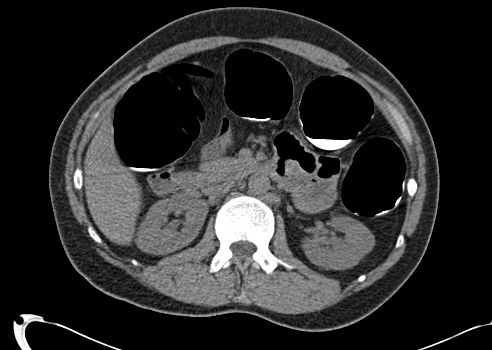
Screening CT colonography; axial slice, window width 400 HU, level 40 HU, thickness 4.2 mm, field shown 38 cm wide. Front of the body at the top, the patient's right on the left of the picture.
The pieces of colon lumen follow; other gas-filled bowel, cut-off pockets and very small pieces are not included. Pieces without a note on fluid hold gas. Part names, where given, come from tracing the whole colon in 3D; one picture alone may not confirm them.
Pixels: a box is [left, top, right, bottom], an outline [x, y, x, y, ...], a point [x, y].
Position: supine, as the fluid layers on the back side.
The slice lies about 11 cm above the iliac crests. 4 separate pieces of colon lumen.
1. Ascending colon near the right colic (hepatic) flexure, on the patient's right: [115, 74, 199, 171]; 5.0 cm wide; under 5% fluid, tagged (410 HU), up to 5 mm deep, fluid at [131, 166, 153, 171].
2. Transverse colon near the right colic (hepatic) flexure, near the midline: [226, 51, 291, 121]; 4.7 cm wide; under 5% fluid, contrast-tagged, about 350 HU, up to 4 mm deep, fluid at [248, 117, 260, 121].
3. Transverse colon, on the patient's left: [300, 77, 372, 148]; 4.8 cm wide; fluid fills about 10%, tagged (670 HU), up to 10 mm deep, fluid at [308, 136, 350, 148].
4. Descending colon, on the patient's left: [343, 139, 404, 214]; 4.2 cm wide; gas, with bright residue at its wall.